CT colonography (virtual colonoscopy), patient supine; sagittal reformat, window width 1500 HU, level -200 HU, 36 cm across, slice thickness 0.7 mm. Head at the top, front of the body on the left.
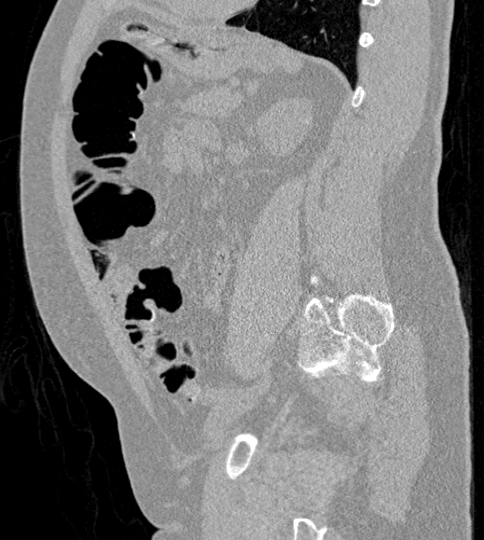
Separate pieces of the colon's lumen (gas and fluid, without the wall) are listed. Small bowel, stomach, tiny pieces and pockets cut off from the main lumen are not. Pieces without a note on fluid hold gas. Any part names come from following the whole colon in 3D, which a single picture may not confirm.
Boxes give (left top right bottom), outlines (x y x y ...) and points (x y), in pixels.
The plane lies 5 cm left of the midline. Colon lumen: 8 pieces.
Loop of colon at outline (107 41 132 46 146 59 157 61 160 72 155 80 144 60 145 87 135 83 142 110 137 118 127 117 134 122 134 128 128 131 128 141 135 142 135 149 89 156 82 150 88 142 79 141 74 135 73 120 79 112 74 110 73 97 87 61 94 53 102 56 98 47): 4.4 cm wide. Loop of colon at (73 181 93 198): 0.4 cm wide. Loop of colon at outline (103 182 118 186 120 195 128 195 135 190 145 191 153 200 154 210 146 224 129 224 120 236 99 239 98 243 93 243 84 233 74 206): 3.6 cm wide. Loop of colon at (93 157 125 167): 0.7 cm wide. Loop of colon at outline (160 267 165 267 170 272 171 281 179 290 180 304 171 312 163 306 158 307 154 299 145 298 141 303 149 311 150 317 148 319 126 318 128 296 136 286 140 290 146 288 145 283 139 278 140 272 142 269 150 269 151 271): 2.0 cm wide, gas, with bright residue at its wall. Loop of colon at (130 332 141 343): 0.6 cm wide. Loop of colon at (158 344 175 359): 1.0 cm wide. Loop of colon at outline (182 365 185 365 186 368 188 366 191 371 194 371 195 366 197 366 199 373 198 375 193 375 192 377 189 377 186 373 179 386 174 391 170 391 164 382 166 376 161 375 170 369 178 369): 1.3 cm wide, about 10% fluid, up to 4 mm deep, fluid at (194 366 199 375).